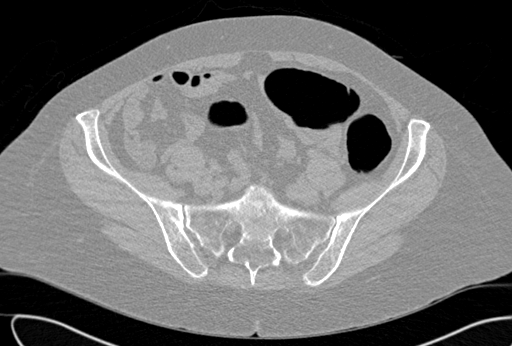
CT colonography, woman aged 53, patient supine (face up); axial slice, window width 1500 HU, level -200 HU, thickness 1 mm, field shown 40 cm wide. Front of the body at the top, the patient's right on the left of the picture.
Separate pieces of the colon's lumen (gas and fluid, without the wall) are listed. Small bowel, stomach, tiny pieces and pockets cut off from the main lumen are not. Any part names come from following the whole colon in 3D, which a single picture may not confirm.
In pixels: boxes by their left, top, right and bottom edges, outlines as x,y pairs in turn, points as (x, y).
Height: about 5 cm below the iliac crests. The open lumen of the colon shows in 3 places.
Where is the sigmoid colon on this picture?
Near the midline, (l=209, t=101, r=245, b=125), 1.9 cm wide, gas-filled, no fluid.
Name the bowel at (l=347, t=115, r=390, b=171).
Junction of the sigmoid and descending colon, 3.3 cm wide, gas-filled, no fluid.
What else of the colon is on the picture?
Transverse colon, on the patient's left, (l=265, t=69, r=358, b=128), 4.1 cm wide, filled with gas.